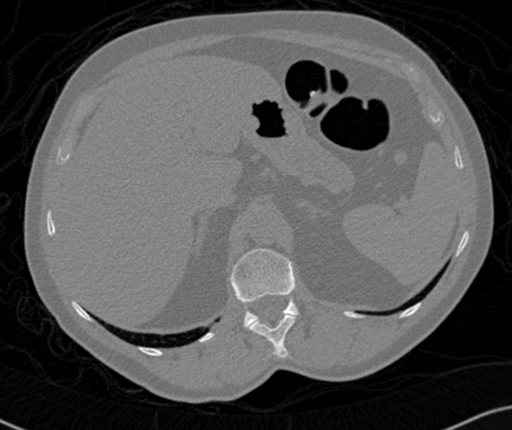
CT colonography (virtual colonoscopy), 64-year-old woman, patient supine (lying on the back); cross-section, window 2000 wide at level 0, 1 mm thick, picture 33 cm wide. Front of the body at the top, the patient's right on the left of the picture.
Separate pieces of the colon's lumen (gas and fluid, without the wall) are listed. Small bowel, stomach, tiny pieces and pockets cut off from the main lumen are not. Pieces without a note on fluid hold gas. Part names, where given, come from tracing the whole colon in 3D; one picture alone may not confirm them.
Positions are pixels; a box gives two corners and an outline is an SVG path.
Height: about 12 cm above the top of the iliac crests. Colon lumen: 3 pieces.
| Part | Side | Place | Width |
| --- | --- | --- | --- |
| loop of colon | near the midline | x1=286 y1=61 x2=325 y2=101 | 2.0 cm |
| loop of colon | on the patient's left | x1=321 y1=97 x2=388 y2=149 | 2.8 cm |
| loop of colon | on the patient's left | x1=331 y1=70 x2=346 y2=92 | 1.0 cm |
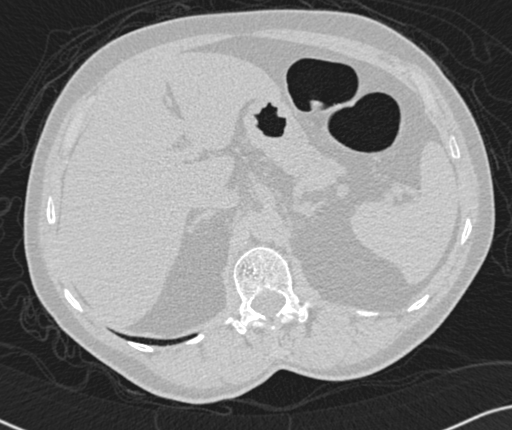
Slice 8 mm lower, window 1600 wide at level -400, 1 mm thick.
2 separate pieces of colon lumen.
| Part | Side | Place | Width |
| --- | --- | --- | --- |
| loop of colon | on the patient's left | x1=287 y1=59 x2=357 y2=110 | 2.6 cm |
| loop of colon | on the patient's left | x1=329 y1=93 x2=399 y2=151 | 3.3 cm |
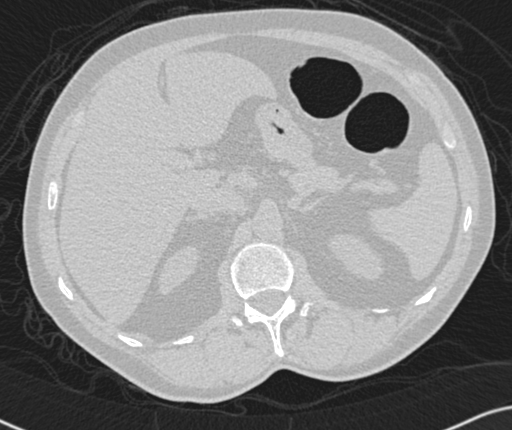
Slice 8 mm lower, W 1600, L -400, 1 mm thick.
2 separate pieces of colon lumen.
| Part | Side | Place | Width |
| --- | --- | --- | --- |
| loop of colon | on the patient's left | x1=290 y1=58 x2=361 y2=117 | 3.7 cm |
| loop of colon | on the patient's left | x1=345 y1=93 x2=408 y2=151 | 3.5 cm |